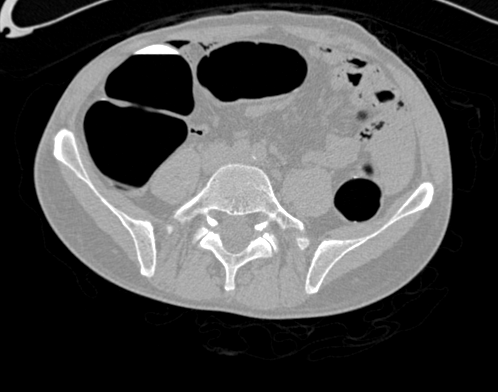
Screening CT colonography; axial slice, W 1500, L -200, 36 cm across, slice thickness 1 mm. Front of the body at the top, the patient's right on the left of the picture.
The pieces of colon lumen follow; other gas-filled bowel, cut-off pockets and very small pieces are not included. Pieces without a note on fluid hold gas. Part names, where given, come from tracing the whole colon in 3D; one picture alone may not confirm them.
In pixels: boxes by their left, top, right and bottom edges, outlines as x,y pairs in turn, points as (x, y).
Patient prone (lying on the front): fluid settles along the anterior wall.
The slice lies about 3 cm below the iliac crests. The open lumen of the colon shows in 4 places.
| Part | Side | Place | Width | Content |
| --- | --- | --- | --- | --- |
| cecum | on the patient's right | (l=84, t=101, r=186, b=186) | 5.4 cm | gas |
| cecum-ascending junction | on the patient's right | (l=105, t=45, r=193, b=114) | 4.5 cm | fluid fills about 5%, contrast-tagged, about 1160 HU, up to 7 mm deep, fluid at (l=134, t=45, r=176, b=54) |
| sigmoid colon | across the midline | (l=197, t=42, r=306, b=100) | 4.0 cm | gas |
| sigmoid-descending junction | on the patient's left | (l=335, t=179, r=380, b=220) | 2.9 cm | gas |